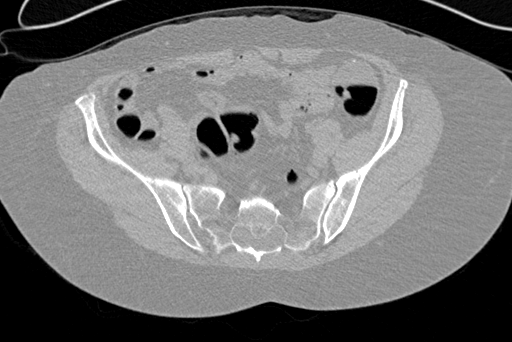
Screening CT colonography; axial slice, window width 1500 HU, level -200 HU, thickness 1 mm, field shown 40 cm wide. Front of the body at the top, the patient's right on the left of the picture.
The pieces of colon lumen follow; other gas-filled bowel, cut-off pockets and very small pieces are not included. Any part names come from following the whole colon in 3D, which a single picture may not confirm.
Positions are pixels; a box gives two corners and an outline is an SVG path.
Position: prone (face down), as the fluid layers on the front side.
The slice lies about 7 cm below the iliac crests. 3 separate pieces of colon lumen.
1. Sigmoid colon, on the patient's right: outline M208 118L213 119L219 127L227 146L225 152L220 154L215 153L199 139L197 135L198 126L203 120Z; 1.8 cm wide; gas-filled, no fluid.
2. Sigmoid colon, near the midline: outline M250 113L257 119L255 125L249 131L252 136V143L246 149H238L234 146L240 141V137L233 131L229 133L221 119V116L229 114H242L248 116Z; 1.6 cm wide; filled with gas.
3. Sigmoid-descending junction, on the patient's left: x1=335 y1=59 x2=376 y2=114; 2.5 cm wide; about 55% fluid, untagged (30 HU), up to 25 mm deep, fluid at x1=335 y1=59 x2=373 y2=90.